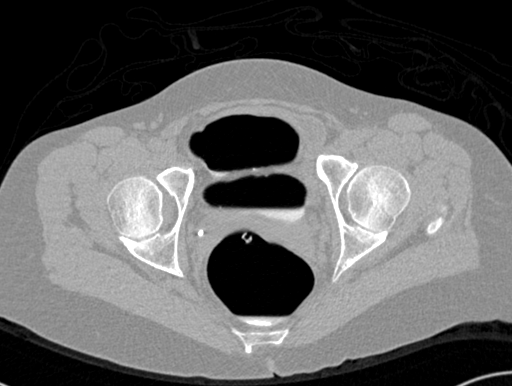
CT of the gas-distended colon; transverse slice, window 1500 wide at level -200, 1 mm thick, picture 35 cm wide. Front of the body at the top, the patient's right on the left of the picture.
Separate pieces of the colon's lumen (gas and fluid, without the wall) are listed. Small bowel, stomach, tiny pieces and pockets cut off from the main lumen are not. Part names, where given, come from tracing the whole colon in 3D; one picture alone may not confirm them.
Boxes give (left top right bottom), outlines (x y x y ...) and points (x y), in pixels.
The fluid lies against the back wall of the bowel, so the patient is supine (face up).
The slice lies about 14 cm below the iliac crests. The open lumen of the colon shows in 3 places.
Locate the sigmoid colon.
Near the midline, (190 115 298 170), 3.6 cm wide, gas-filled, no fluid; across the midline, (204 175 305 218), 2.9 cm wide, fluid fills about 20%, tagged bright, near 290 HU, up to 9 mm deep, fluid at (214 205 303 218).
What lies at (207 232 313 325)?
Rectum, 5.5 cm wide, fluid fills about 5%, contrast-tagged, about 320 HU, up to 8 mm deep, fluid at (236 314 288 325).